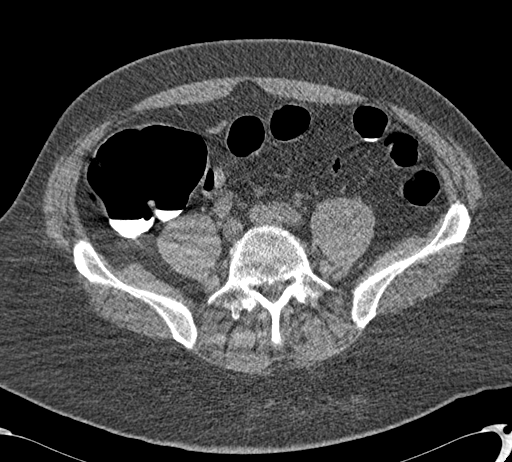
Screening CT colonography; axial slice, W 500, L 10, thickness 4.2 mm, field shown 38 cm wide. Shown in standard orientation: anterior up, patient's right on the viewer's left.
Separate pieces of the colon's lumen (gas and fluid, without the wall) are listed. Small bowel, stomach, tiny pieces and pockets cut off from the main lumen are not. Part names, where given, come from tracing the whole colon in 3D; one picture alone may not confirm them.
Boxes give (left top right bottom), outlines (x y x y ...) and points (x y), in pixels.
Patient supine: fluid settles along the posterior wall.
The slice lies about 2 cm below the top of the iliac crests. The open lumen of the colon shows in 6 places.
Cecum near the ascending colon, on the patient's right, at (88 127 206 236): 5.4 cm wide, about 10% fluid, tagged (1310 HU), up to 16 mm deep, fluid at (157 207 181 219) and (110 216 152 236). Sigmoid colon, near the midline, at (228 117 262 155): 2.3 cm wide, gas only. Sigmoid colon, near the midline, at (272 106 308 139): 2.0 cm wide, no fluid. Sigmoid colon, on the patient's left, at (354 107 386 137): 2.1 cm wide, filled with gas. Junction of the sigmoid and descending colon, on the patient's left, at (392 135 416 164): 1.6 cm wide, filled with gas. Junction of the sigmoid and descending colon, on the patient's left, at (405 172 437 203): 1.7 cm wide, gas-filled, no fluid.